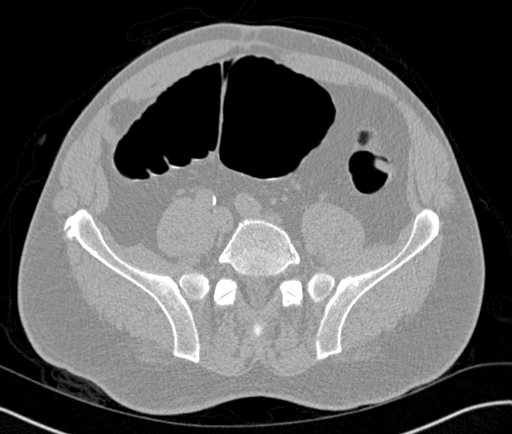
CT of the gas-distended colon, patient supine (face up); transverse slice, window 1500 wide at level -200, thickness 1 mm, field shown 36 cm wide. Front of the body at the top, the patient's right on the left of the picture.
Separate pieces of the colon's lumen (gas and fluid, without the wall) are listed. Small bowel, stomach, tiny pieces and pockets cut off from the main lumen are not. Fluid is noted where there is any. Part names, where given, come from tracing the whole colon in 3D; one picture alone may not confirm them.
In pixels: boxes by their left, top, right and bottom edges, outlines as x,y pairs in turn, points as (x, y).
Height: about 4 cm below the iliac crests. Colon lumen: 3 pieces.
Colon, on the patient's right, at outline (213,64,219,64,220,73,214,148,208,149,203,157,191,157,184,165,171,163,163,154,167,169,157,173,146,167,145,178,123,174,114,156,134,122,180,79): 4.9 cm wide. Colon, near the midline, at (l=220, t=56, r=334, b=177): 6.9 cm wide. Colon, on the patient's left, at (l=349, t=151, r=386, b=192): 1.9 cm wide.